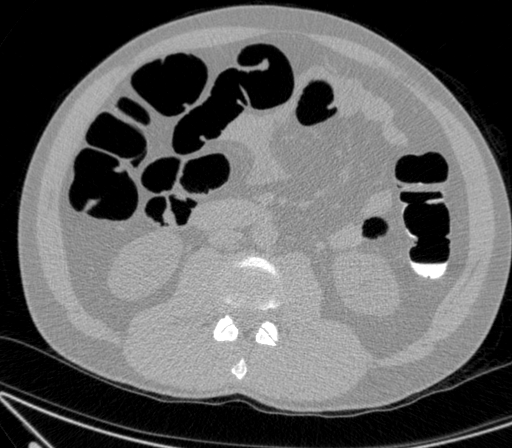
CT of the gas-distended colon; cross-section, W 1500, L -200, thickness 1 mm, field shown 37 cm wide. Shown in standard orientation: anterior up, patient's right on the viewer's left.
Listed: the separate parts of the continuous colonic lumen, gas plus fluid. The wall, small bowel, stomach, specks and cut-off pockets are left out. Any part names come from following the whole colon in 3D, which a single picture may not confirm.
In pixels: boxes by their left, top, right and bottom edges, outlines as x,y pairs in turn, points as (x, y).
The fluid lies against the back wall of the bowel, so the patient is supine (lying on the back).
The slice lies about 6 cm above the iliac crests. The open lumen of the colon shows in 6 places.
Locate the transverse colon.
On the patient's right, outline (103,113,109,114,131,127,145,141,142,151,144,154,136,165,132,162,138,159,142,153,129,157,120,156,88,142,87,133,91,125), 2.4 cm wide, filled with gas; on the patient's right, outline (122,98,126,98,132,101,143,109,148,117,147,122,145,123,137,120,136,118,120,108,118,103), 0.9 cm wide, filled with gas; on the patient's right, (l=132, t=54, r=206, b=115), 3.4 cm wide, gas-filled, no fluid.
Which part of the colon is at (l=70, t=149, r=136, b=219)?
Ascending colon, 2.9 cm wide, no fluid.
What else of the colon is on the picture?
Descending colon, on the patient's left, (l=396, t=153, r=447, b=182), 2.0 cm wide, gas only.
Descending colon, on the patient's left, (l=401, t=192, r=448, b=278), 2.6 cm wide, about 15% fluid, tagged (650 HU), up to 14 mm deep, fluid at (l=411, t=260, r=446, b=278).